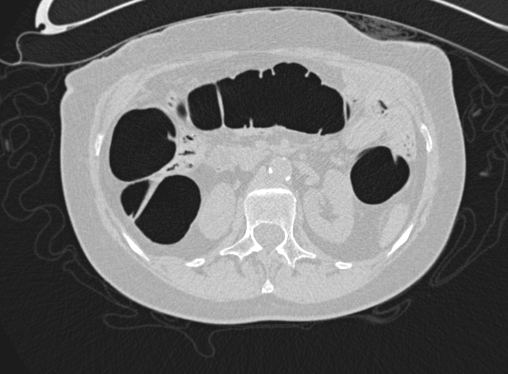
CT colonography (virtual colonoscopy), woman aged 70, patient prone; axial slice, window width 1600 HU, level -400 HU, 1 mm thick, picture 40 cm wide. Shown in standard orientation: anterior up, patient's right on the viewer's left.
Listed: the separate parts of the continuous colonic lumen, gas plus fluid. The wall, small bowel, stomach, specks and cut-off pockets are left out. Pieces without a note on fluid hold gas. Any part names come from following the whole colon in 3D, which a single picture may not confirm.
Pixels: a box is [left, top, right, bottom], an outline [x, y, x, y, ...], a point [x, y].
Height: about 8 cm above the top of the iliac crests. Colon lumen: 6 pieces.
| Part | Side | Place | Width |
| --- | --- | --- | --- |
| transverse colon | on the patient's right | [110, 108, 174, 180] | 4.4 cm |
| ascending colon | on the patient's right | outline [143, 181, 147, 181, 148, 184, 145, 193, 135, 213, 134, 214, 134, 212, 132, 211, 128, 214, 124, 209, 121, 200, 122, 193, 128, 186] | 1.6 cm |
| ascending colon | on the patient's right | [135, 175, 200, 243] | 3.7 cm |
| transverse colon | on the patient's right | [188, 84, 220, 129] | 2.3 cm |
| transverse colon | across the midline | [217, 63, 343, 134] | 4.2 cm |
| descending colon | on the patient's left | [351, 147, 408, 203] | 3.7 cm |